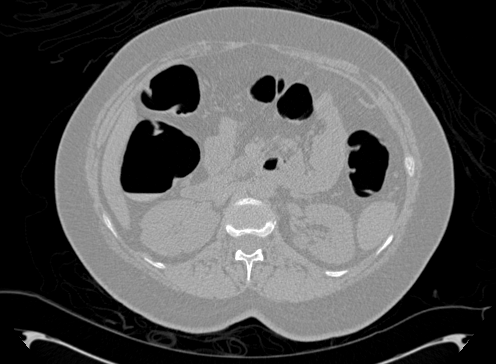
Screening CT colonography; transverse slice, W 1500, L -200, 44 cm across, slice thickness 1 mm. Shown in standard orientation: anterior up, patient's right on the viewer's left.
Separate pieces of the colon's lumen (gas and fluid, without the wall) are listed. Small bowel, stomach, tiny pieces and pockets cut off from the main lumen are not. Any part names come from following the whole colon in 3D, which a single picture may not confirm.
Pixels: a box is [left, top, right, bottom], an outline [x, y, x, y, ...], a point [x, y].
The fluid lies against the back wall of the bowel, so the patient is supine (lying on the back).
Height: about 10 cm above the iliac crests. The open lumen of the colon shows in 5 places.
1. Ascending colon near the hepatic flexure, on the patient's right: [121, 120, 199, 201]; 4.7 cm wide; about 5% fluid, untagged (100 HU), up to 9 mm deep, fluid at [127, 192, 160, 201].
2. Transverse colon near the hepatic flexure, on the patient's right: [142, 65, 199, 113]; 3.3 cm wide; gas-filled, no fluid.
3. Transverse colon, near the midline: [251, 76, 274, 101]; 1.9 cm wide; gas only.
4. Transverse colon, on the patient's left: [277, 84, 312, 118]; 2.5 cm wide; filled with gas.
5. Descending colon, on the patient's left: [348, 131, 387, 196]; 2.9 cm wide; gas-filled, no fluid.